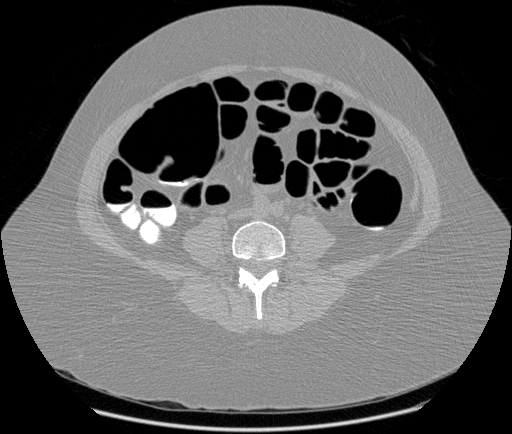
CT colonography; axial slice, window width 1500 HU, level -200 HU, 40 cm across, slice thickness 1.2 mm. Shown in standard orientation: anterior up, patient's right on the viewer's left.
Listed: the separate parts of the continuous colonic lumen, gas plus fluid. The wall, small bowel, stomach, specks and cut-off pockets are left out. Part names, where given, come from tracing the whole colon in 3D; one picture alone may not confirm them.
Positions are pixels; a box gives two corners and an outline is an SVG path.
Position: supine, as the fluid layers on the posterior side.
Level: about 1 cm above the top of the iliac crests. 3 separate pieces of colon lumen.
Cecum, on the patient's right, at x1=119 y1=83 x2=218 y2=185: 5.2 cm wide, a little fluid, contrast-tagged, about 510 HU, up to 7 mm deep, fluid at x1=160 y1=177 x2=191 y2=185. Descending colon near the sigmoid colon, on the patient's left, at x1=352 y1=170 x2=401 y2=225: 3.4 cm wide, gas-filled; some tagged residue lies along the wall. Sigmoid-descending junction, on the patient's left, at x1=353 y1=166 x2=366 y2=178: 0.7 cm wide, gas only.
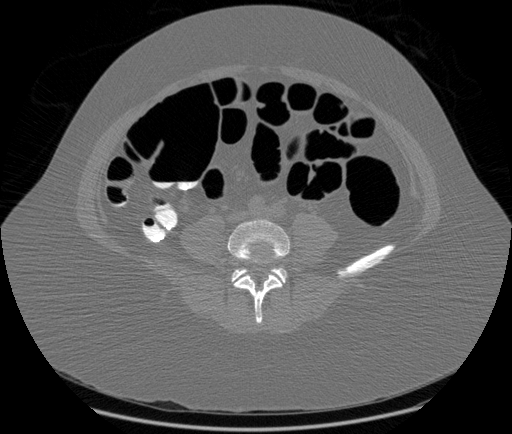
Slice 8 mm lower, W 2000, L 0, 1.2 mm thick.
Colon lumen: 3 pieces.
Cecum, on the patient's right, at x1=125 y1=144 x2=139 y2=160: 0.5 cm wide, gas only. Cecum, on the patient's right, at outline M201 84L208 85L218 109L213 151L194 185L187 189L176 185L160 187L153 183L149 172L164 141L161 138L146 158L127 134L158 103Z: 4.7 cm wide, about 5% fluid, contrast-tagged, about 800 HU, up to 8 mm deep, fluid at x1=153 y1=180 x2=196 y2=189. Descending colon near the sigmoid colon, on the patient's left, at x1=346 y1=156 x2=398 y2=225: 3.8 cm wide, no fluid.
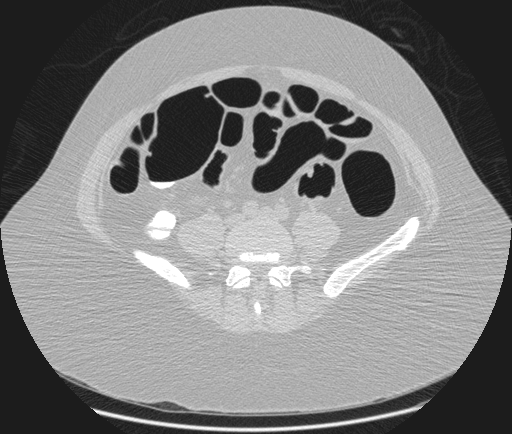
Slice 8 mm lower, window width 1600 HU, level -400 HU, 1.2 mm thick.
5 separate pieces of colon lumen.
Cecum, on the patient's right, at x1=132 y1=127 x2=141 y2=143: 0.7 cm wide, no fluid. Cecum, on the patient's right, at x1=141 y1=114 x2=153 y2=138: 0.9 cm wide, no fluid. Cecum, on the patient's right, at x1=146 y1=86 x2=223 y2=187: 4.7 cm wide, under 5% fluid, tagged (770 HU), up to 6 mm deep, fluid at x1=151 y1=180 x2=174 y2=187. Sigmoid colon near the descending colon, on the patient's left, at outline M303 122H313L322 130L326 140L332 138L341 142L344 145L342 154L332 159L318 152L301 164L277 188L270 191L257 190L253 185L256 169L273 158L285 132Z: 2.8 cm wide, gas-filled, no fluid. Sigmoid-descending junction, on the patient's left, at x1=342 y1=151 x2=394 y2=215: 3.8 cm wide, filled with gas.